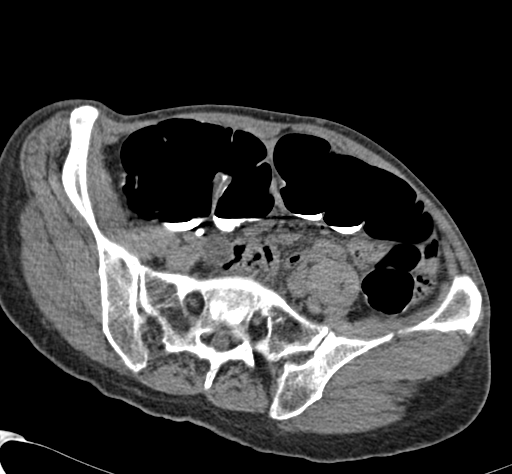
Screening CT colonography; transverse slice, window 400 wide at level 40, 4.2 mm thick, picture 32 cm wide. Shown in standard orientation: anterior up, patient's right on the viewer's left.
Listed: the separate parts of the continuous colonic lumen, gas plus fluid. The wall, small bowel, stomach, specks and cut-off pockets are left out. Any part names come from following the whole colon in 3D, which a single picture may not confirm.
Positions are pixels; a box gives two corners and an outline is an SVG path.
Patient supine: fluid settles along the back wall.
The slice lies about 6 cm below the top of the iliac crests. 4 separate pieces of colon lumen.
Cecum near the ascending colon, on the patient's right, at x1=122 y1=120 x2=272 y2=229: 4.2 cm wide, about 5% fluid, contrast-tagged, about 950 HU, fluid at x1=165 y1=213 x2=202 y2=229 and x1=214 y1=214 x2=258 y2=228. Transverse colon, on the patient's left, at outline M293 135L324 141L326 162L350 157L401 180L414 194L411 207L419 203L422 206L417 219L425 215L429 219L426 234L416 238L375 236L366 230L364 218L358 229L342 232L326 221L324 209L317 219L295 215L282 195L288 183L275 162L280 140Z: 3.9 cm wide, a little fluid, tagged (1100 HU), up to 6 mm deep, fluid at x1=299 y1=212 x2=321 y2=219 and x1=331 y1=223 x2=360 y2=232. Sigmoid colon, on the patient's left, at x1=363 y1=265 x2=412 y2=311: 2.3 cm wide, gas only. Sigmoid colon, on the patient's left, at x1=385 y1=247 x2=417 y2=268: 1.3 cm wide, no fluid.